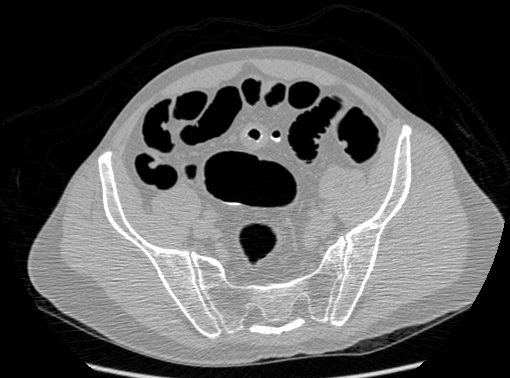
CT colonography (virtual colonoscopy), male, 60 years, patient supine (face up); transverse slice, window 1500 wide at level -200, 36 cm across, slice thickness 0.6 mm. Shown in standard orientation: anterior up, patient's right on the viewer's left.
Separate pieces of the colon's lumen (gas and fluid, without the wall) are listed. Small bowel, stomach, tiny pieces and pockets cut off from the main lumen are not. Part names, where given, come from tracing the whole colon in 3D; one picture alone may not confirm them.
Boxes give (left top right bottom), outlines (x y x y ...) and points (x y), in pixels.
Level: about 7 cm below the iliac crests. Colon lumen: 3 pieces.
| Part | Side | Place | Width | Content |
| --- | --- | --- | --- | --- |
| sigmoid colon | near the midline | (205 151 295 206) | 3.5 cm | gas, with bright residue at its wall |
| sigmoid colon near the rectum | near the midline | (240 224 275 261) | 2.1 cm | gas-filled, no fluid |
| junction of the sigmoid and descending colon | on the patient's left | outline (355 107 377 129 376 136 378 138 374 152 359 162 345 150 348 147 348 142 345 139 340 139 338 132 340 122) | 2.2 cm | gas only |
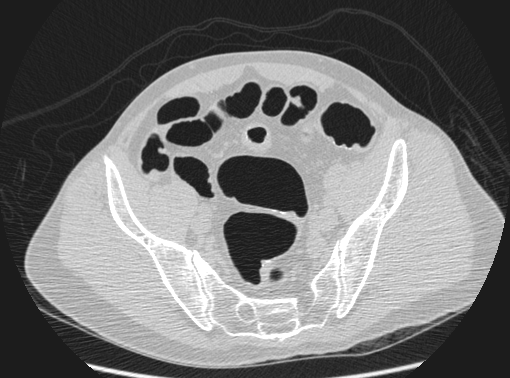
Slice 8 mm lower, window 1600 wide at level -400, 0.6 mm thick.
The open lumen of the colon shows in 4 places.
| Part | Side | Place | Width | Content |
| --- | --- | --- | --- | --- |
| sigmoid colon | near the midline | (218 156 307 215) | 3.4 cm | gas only |
| sigmoid colon near the rectum | near the midline | outline (240 212 271 215 289 222 295 229 293 241 286 250 259 260 257 283 244 278 235 265 224 233 224 225 229 218) | 3.4 cm | gas only |
| sigmoid colon | near the midline | (248 128 265 142) | 0.9 cm | no fluid |
| sigmoid colon near the descending colon | on the patient's left | (322 103 374 146) | 2.6 cm | gas only |
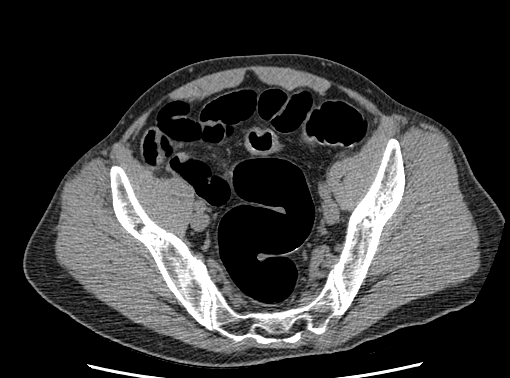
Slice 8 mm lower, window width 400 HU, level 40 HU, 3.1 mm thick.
Colon lumen: 3 pieces.
| Part | Side | Place | Width | Content |
| --- | --- | --- | --- | --- |
| sigmoid colon near the rectum | near the midline | (219 159 313 300) | 3.4 cm | filled with gas |
| sigmoid colon | near the midline | (252 135 269 148) | 0.7 cm | no fluid |
| sigmoid colon near the descending colon | on the patient's left | (308 103 365 143) | 2.6 cm | gas-filled, no fluid |